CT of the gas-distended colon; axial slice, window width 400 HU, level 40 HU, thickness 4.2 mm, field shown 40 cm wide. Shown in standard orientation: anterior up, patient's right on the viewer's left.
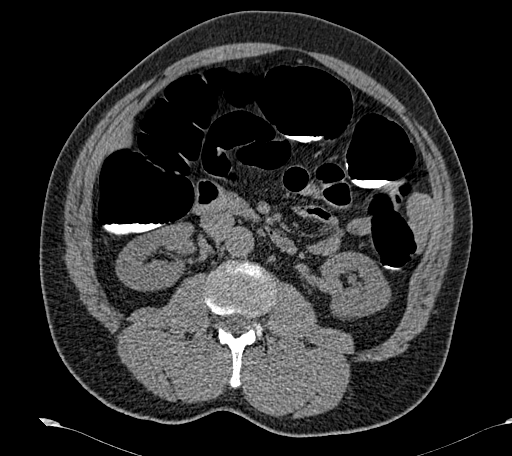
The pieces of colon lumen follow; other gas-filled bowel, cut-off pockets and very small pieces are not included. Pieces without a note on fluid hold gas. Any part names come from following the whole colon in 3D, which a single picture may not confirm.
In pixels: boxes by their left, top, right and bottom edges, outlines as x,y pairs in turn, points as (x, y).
Position: supine (face up), as the fluid layers on the back side.
Height: about 6 cm above the top of the iliac crests. 5 separate pieces of colon lumen.
1. Colon, on the patient's right: outline (188,77,199,78,211,91,205,124,189,120,200,132,195,156,190,159,178,148,174,150,186,169,183,172,172,166,171,172,178,179,186,179,192,189,188,209,144,231,118,233,107,229,100,215,101,174,106,161,122,152,138,154,143,158,136,164,138,168,148,163,162,174,171,171,154,162,154,155,142,148,141,136,152,136,143,123,161,101,172,104,166,94,168,88); 5.0 cm wide; fluid fills about 5%, contrast-tagged, about 500 HU, up to 10 mm deep, fluid at (l=104, t=221, r=164, b=233).
2. Colon, near the midline: (l=227, t=76, r=251, b=102); 1.6 cm wide.
3. Colon, on the patient's left: (l=259, t=68, r=351, b=141); 5.6 cm wide; a little fluid, tagged (770 HU), up to 6 mm deep, fluid at (l=288, t=134, r=323, b=141).
4. Colon, on the patient's left: (l=347, t=116, r=413, b=186); 4.4 cm wide; about 5% fluid, tagged (1260 HU), up to 7 mm deep, fluid at (l=354, t=178, r=390, b=186).
5. Colon, on the patient's left: outline (379,198,389,204,389,208,397,214,411,233,414,250,407,253,406,259,400,265,384,263,382,261,385,256,378,250,375,243,373,219,379,212,370,211,370,208); 2.8 cm wide.
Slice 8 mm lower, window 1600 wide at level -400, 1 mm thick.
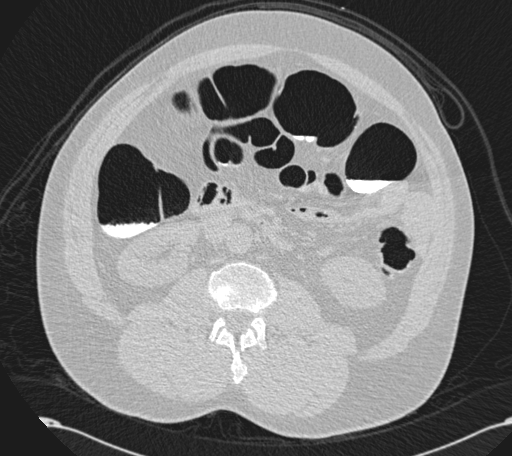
7 separate pieces of colon lumen.
1. Colon, on the patient's right: (l=98, t=144, r=189, b=237); 4.7 cm wide; 10% of it is fluid, tagged (540 HU), up to 13 mm deep, fluid at (l=101, t=221, r=156, b=237).
2. Colon, on the patient's right: (l=175, t=93, r=187, b=108); 0.8 cm wide.
3. Colon, near the midline: (l=199, t=65, r=274, b=119); 3.7 cm wide.
4. Colon, near the midline: (l=215, t=139, r=241, b=165); 1.5 cm wide.
5. Colon, on the patient's left: (l=274, t=71, r=356, b=146); 5.0 cm wide; a little fluid, tagged (740 HU), up to 5 mm deep, fluid at (l=294, t=135, r=314, b=140).
6. Colon, on the patient's left: (l=346, t=123, r=415, b=192); 4.6 cm wide; about 15% fluid, tagged bright, near 1570 HU, up to 12 mm deep, fluid at (l=347, t=178, r=394, b=192).
7. Colon, on the patient's left: outline (392,227,402,233,405,237,404,245,414,253,414,256,409,259,402,268,395,268,384,262,382,248,386,242,380,241,380,238,383,231); 1.9 cm wide.
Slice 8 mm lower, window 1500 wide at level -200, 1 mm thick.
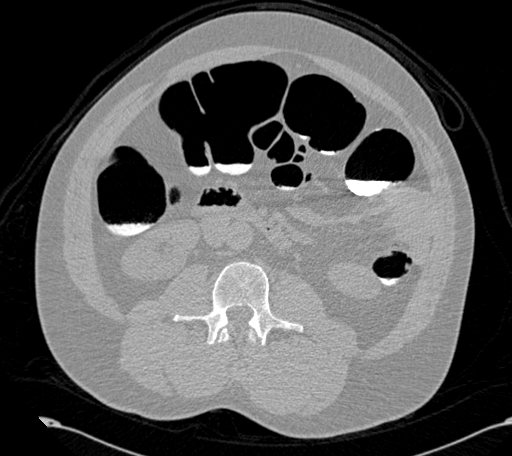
5 separate pieces of colon lumen.
1. Colon, on the patient's right: (l=98, t=146, r=165, b=235); 5.2 cm wide; 10% of it is fluid, contrast-tagged, about 520 HU, up to 12 mm deep, fluid at (l=107, t=221, r=152, b=235).
2. Colon, near the midline: outline (249,61,274,64,287,79,277,111,252,125,246,133,253,153,250,167,240,173,214,167,211,147,204,140,203,153,210,168,202,174,194,173,186,161,183,137,161,116,161,98,169,87,185,81,204,115,192,78,204,72,213,83,212,69); 5.0 cm wide; about 5% fluid, tagged bright, near 590 HU, up to 9 mm deep, fluid at (l=213, t=162, r=250, b=173) and (l=190, t=165, r=210, b=174).
3. Colon, on the patient's left: (l=283, t=74, r=365, b=150); 4.7 cm wide; gas, with bright residue at its wall.
4. Colon, on the patient's left: (l=345, t=129, r=413, b=195); 4.2 cm wide; 20% of it is fluid, tagged (1790 HU), up to 14 mm deep, fluid at (l=347, t=178, r=402, b=195).
5. Colon, on the patient's left: outline (394,252,396,254,398,252,405,254,405,256,410,259,410,262,406,261,404,263,403,269,405,272,403,272,395,282,391,284,385,284,378,278,378,274,373,268,374,263,379,258,393,256); 2.0 cm wide; fluid fills about 15%, tagged (590 HU), up to 7 mm deep, fluid at (l=378, t=276, r=398, b=284).